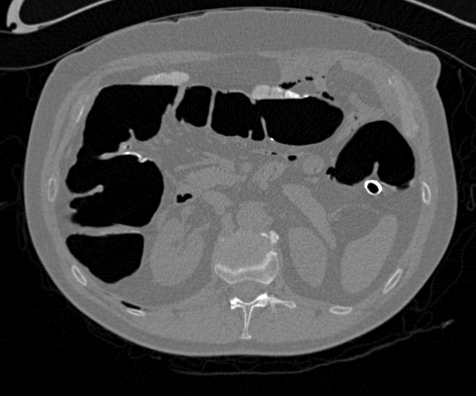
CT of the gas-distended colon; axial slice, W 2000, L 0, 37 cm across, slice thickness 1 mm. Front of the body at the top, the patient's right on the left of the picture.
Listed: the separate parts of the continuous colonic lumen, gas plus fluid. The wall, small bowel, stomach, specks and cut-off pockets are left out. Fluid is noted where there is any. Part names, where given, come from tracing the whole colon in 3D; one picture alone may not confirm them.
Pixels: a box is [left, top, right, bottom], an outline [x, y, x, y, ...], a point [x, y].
Patient prone (lying on the front): fluid settles along the front wall.
The slice lies about 10 cm above the top of the iliac crests. 5 separate pieces of colon lumen.
1. Colon, on the patient's right: outline [172, 72, 180, 73, 180, 85, 176, 86, 172, 103, 166, 104, 156, 133, 141, 140, 130, 127, 128, 138, 120, 141, 116, 150, 95, 157, 108, 160, 131, 151, 154, 163, 163, 187, 149, 220, 139, 226, 119, 222, 93, 226, 73, 221, 78, 210, 71, 207, 71, 202, 104, 190, 104, 185, 98, 183, 86, 191, 75, 192, 66, 182, 84, 144, 86, 120, 99, 93, 107, 87, 134, 86, 148, 76]; 4.6 cm wide; fluid fills about 5%, tagged bright, near 270 HU, up to 12 mm deep, fluid at [135, 72, 180, 86] and [129, 152, 146, 162].
2. Colon, on the patient's right: [67, 234, 143, 282]; 3.5 cm wide.
3. Colon, on the patient's right: [176, 86, 210, 126]; 2.2 cm wide.
4. Colon, near the midline: [211, 85, 342, 144]; 4.0 cm wide; about 10% fluid, tagged (320 HU), up to 13 mm deep, fluid at [249, 85, 309, 101].
5. Colon, on the patient's left: outline [376, 121, 391, 124, 411, 150, 413, 175, 404, 183, 405, 187, 381, 180, 376, 160, 369, 174, 351, 184, 327, 173, 330, 167, 336, 167, 339, 154, 357, 131]; 3.1 cm wide.